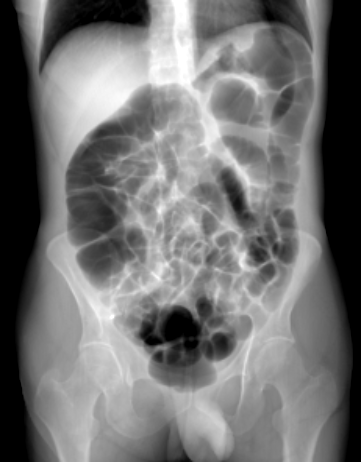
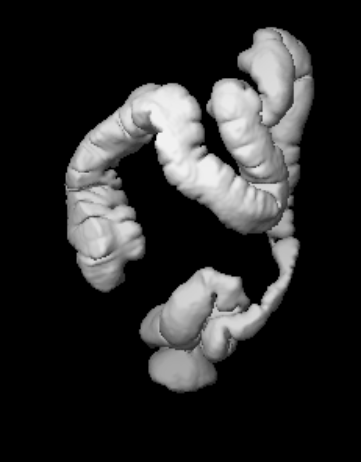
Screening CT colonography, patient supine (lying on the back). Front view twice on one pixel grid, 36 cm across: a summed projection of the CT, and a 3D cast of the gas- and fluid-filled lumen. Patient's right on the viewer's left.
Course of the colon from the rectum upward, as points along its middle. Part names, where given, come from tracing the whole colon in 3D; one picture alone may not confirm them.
In pixels: boxes by their left, top, right and bottom edges, outlines as x,y pairs in turn, points as (x, y).
Rectum: (179, 383) -> (176, 364) -> (177, 334) -> (165, 326).
Rectosigmoid region: (165, 326) -> (176, 327) -> (177, 326).
Sigmoid colon: (177, 326) -> (197, 297) -> (226, 287) -> (234, 311) -> (205, 306) -> (211, 322) -> (226, 343) -> (216, 349) -> (227, 326) -> (264, 311) -> (283, 281).
Sigmoid-descending junction: (283, 281) -> (284, 252) -> (272, 239) -> (277, 222).
Descending colon: (277, 222) -> (280, 183) -> (283, 150) -> (292, 111) -> (298, 78) -> (287, 63).
Left colic (splenic) flexure: (287, 63) -> (265, 48) -> (275, 74).
Transverse colon: (275, 74) -> (270, 108) -> (240, 104) -> (224, 96) -> (240, 127) -> (258, 159) -> (272, 188) -> (259, 217) -> (231, 202) -> (201, 178) -> (179, 146) -> (172, 118).
Hepatic flexure: (172, 118) -> (147, 110) -> (127, 129).
Ascending colon: (127, 129) -> (98, 151) -> (92, 182) -> (94, 190).
Upper cecum or lowest ascending colon: (94, 190) -> (95, 219).
Cecum: (95, 219) -> (104, 250) -> (103, 259).
The colon measures 162 cm along its middle. Gas 1,830 mL, fluid 80 mL. The largest share of the fluid, 60 mL, is in the transverse colon. The lumen is widest in the transverse colon (4.3 cm). The splenic flexure is 18 cm and the hepatic flexure 11 cm above the iliac crests.